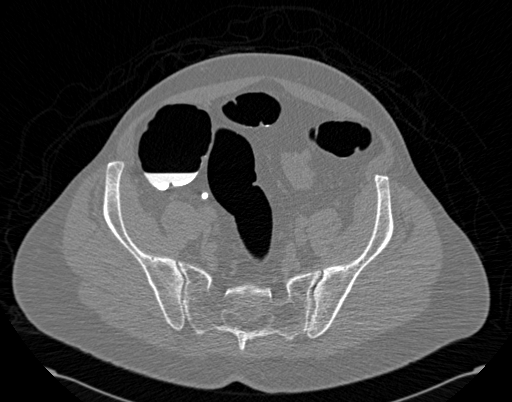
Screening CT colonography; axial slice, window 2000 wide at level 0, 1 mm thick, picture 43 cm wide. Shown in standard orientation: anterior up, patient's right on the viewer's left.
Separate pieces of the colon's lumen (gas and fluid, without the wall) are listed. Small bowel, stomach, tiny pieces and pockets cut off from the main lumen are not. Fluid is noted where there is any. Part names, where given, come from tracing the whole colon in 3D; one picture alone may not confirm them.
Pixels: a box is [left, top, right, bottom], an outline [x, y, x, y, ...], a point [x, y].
Patient supine (lying on the back): fluid settles along the back wall.
The slice lies about 7 cm below the iliac crests. 4 separate pieces of colon lumen.
Cecum, on the patient's right, at [139, 104, 210, 190]: 5.1 cm wide, fluid fills about 15%, tagged (1040 HU), up to 17 mm deep, fluid at [144, 171, 196, 190]. Sigmoid colon, near the midline, at outline [220, 129, 243, 137, 252, 151, 255, 180, 251, 185, 263, 192, 271, 215, 269, 245, 261, 257, 247, 248, 235, 216, 217, 201, 209, 184, 208, 162]: 3.8 cm wide. Sigmoid colon, near the midline, at [223, 93, 280, 125]: 2.5 cm wide. Sigmoid colon near the descending colon, on the patient's left, at [316, 121, 370, 156]: 2.7 cm wide.